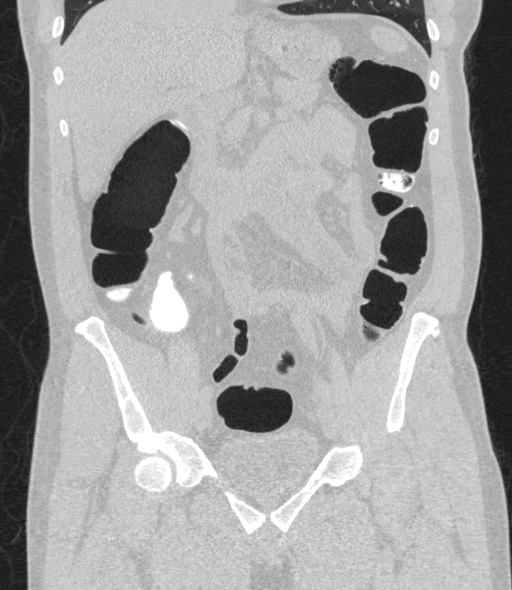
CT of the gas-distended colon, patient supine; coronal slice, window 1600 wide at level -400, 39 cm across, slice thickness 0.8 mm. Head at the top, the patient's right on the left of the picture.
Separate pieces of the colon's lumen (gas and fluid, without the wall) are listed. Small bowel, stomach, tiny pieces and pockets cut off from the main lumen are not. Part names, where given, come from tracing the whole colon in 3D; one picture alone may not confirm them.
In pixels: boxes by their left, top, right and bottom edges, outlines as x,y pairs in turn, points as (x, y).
Colon lumen: 9 pieces.
| Part | Side | Place | Width | Content |
| --- | --- | --- | --- | --- |
| ascending colon near the cecum | on the patient's right | outline (162,121,186,136,188,154,173,173,175,184,163,213,147,230,151,239,144,249,146,258,137,278,103,286,94,279,94,260,99,254,117,253,92,243,93,210,101,195,108,193,112,173,126,151) | 4.7 cm | no fluid |
| cecum | on the patient's right | (l=150, t=302, r=187, b=332) | 2.3 cm | filled with fluid, tagged bright, near 810 HU |
| sigmoid colon near the rectum | near the midline | (l=217, t=386, r=291, b=431) | 3.1 cm | no fluid |
| left colic (splenic) flexure running into the transverse colon | on the patient's left | outline (348,59,352,60,352,70,364,61,371,61,413,73,422,82,424,97,418,102,398,104,365,117,334,86,338,82,335,79,341,73,337,67,332,80,330,77,333,65,343,68,345,64,339,60) | 3.8 cm | filled with gas |
| sigmoid-descending junction | on the patient's left | (l=361, t=270, r=405, b=327) | 2.4 cm | no fluid |
| descending colon near the left colic (splenic) flexure | on the patient's left | (l=369, t=107, r=426, b=171) | 3.7 cm | no fluid |
| descending colon | on the patient's left | (l=373, t=192, r=401, b=214) | 1.5 cm | filled with gas |
| descending colon | on the patient's left | (l=379, t=207, r=426, b=274) | 3.2 cm | filled with gas |
| descending colon | on the patient's left | (l=380, t=174, r=412, b=191) | 1.2 cm | fluid-filled, almost no gas, tagged (520 HU) |